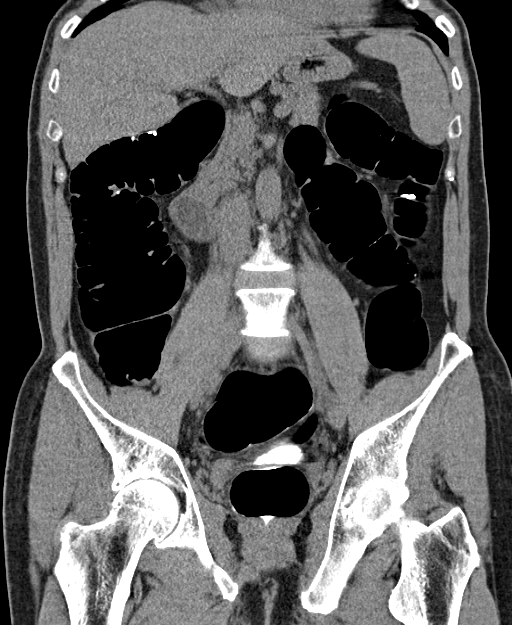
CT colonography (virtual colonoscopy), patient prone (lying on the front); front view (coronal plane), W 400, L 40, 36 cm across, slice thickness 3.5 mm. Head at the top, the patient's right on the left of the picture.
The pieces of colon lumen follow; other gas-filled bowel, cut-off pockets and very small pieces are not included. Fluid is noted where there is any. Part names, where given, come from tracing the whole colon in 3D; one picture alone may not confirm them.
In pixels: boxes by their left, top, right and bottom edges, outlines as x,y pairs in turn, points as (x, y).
10 separate pieces of colon lumen.
Stretch from the transverse colon to the cecum-ascending junction, on the patient's right, at outline (201,104,221,110,222,127,191,177,176,172,178,186,163,193,153,175,148,194,135,180,105,187,110,199,126,190,138,196,135,205,142,199,154,204,156,218,144,228,158,222,166,241,145,254,152,257,167,247,161,266,178,258,179,294,165,310,94,329,85,319,81,294,86,291,97,304,101,298,93,291,107,282,86,286,79,279,79,270,93,264,79,264,77,250,92,241,76,238,85,231,75,231,74,221,89,219,73,213,79,204,72,198,83,195,72,190,72,173,81,164,90,167,87,159,102,147,110,149,122,139,139,143,143,134,157,137,185,109): 4.3 cm wide, gas-filled; some tagged residue lies along the wall. Cecum, on the patient's right, at outline (166,315,169,318,168,327,156,368,151,375,130,377,131,373,126,371,122,383,116,382,108,375,101,361,97,336): 3.4 cm wide. Rectum near the sigmoid colon, across the midline, at (l=205, t=372, r=310, b=450): 4.5 cm wide. Rectum, near the midline, at (l=232, t=468, r=307, b=515): 3.2 cm wide, gas, with bright residue at its wall. Rectum, near the midline, at (l=276, t=446, r=298, b=461): 1.1 cm wide, fluid-filled, almost no gas, contrast-tagged, about 1520 HU. Sigmoid colon, on the patient's left, at outline (300,126,310,126,322,139,324,155,317,172,339,165,353,173,353,186,363,181,375,190,377,213,385,229,365,248,390,237,395,245,392,253,401,250,402,265,410,275,382,280,361,276,350,267,353,255,338,259,330,246,333,241,319,235,311,214,321,207,310,210,304,193,312,179,307,175,301,182,300,174,285,156,289,135): 4.1 cm wide. Descending colon near the left colic (splenic) flexure, on the patient's left, at outline (347,104,361,106,384,122,386,127,376,135,379,139,390,129,393,131,390,143,401,133,428,150,439,151,435,179,432,182,418,180,434,171,415,175,409,172,393,178,376,170,382,156,369,167,353,161,353,154,342,155,329,136,327,121,333,110): 3.3 cm wide. Descending colon near the sigmoid colon, on the patient's left, at (l=366, t=288, r=426, b=368): 3.5 cm wide. Descending colon, on the patient's left, at (l=396, t=199, r=420, b=236): 1.2 cm wide, gas, with bright residue at its wall. Descending colon, on the patient's left, at (l=401, t=182, r=424, b=194): 0.8 cm wide.